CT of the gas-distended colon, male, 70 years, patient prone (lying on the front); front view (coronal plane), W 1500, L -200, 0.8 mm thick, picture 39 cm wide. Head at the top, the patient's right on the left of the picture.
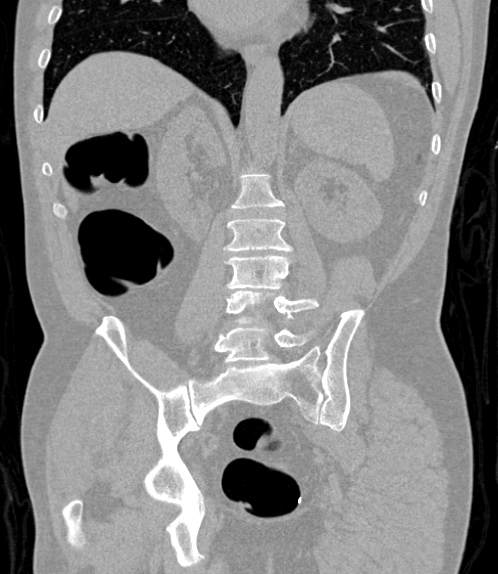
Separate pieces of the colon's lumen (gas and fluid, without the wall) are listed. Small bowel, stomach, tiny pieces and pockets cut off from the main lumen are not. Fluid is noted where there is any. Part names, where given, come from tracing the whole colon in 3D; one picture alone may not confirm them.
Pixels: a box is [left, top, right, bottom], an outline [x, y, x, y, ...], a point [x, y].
The open lumen of the colon shows in 4 places.
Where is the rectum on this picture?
Near the midline, [222, 458, 299, 516], 3.5 cm wide.
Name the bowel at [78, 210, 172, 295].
Ascending colon near the cecum, 5.1 cm wide.
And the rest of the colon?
Right colic (hepatic) flexure, on the patient's right, [64, 132, 147, 190], 3.3 cm wide.
Rectosigmoid region, near the midline, [234, 418, 269, 449], 1.9 cm wide.